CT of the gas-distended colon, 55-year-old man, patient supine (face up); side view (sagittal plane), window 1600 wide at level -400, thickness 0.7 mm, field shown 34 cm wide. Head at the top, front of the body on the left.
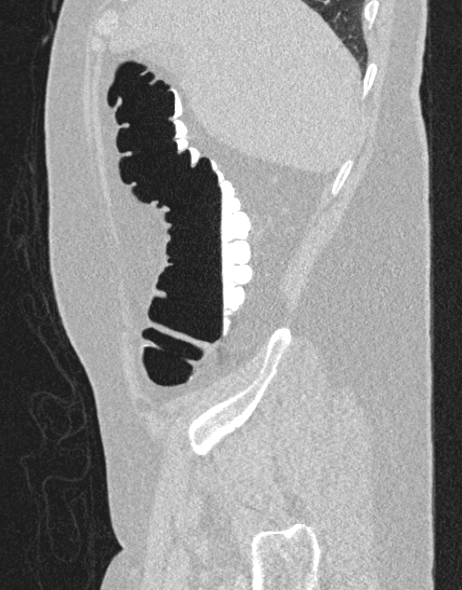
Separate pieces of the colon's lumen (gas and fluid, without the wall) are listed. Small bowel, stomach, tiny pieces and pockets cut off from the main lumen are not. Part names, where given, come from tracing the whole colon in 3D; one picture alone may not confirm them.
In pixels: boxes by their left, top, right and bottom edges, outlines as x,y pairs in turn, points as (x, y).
The plane lies 12 cm right of the midline. Colon lumen: 2 pieces.
Ascending colon near the cecum at outline (127,61,145,67,140,76,153,74,151,86,162,81,177,93,181,112,167,120,183,124,186,146,176,153,196,150,191,168,202,157,214,162,250,223,245,264,251,277,237,285,242,302,212,342,149,317,154,298,167,297,157,284,173,264,167,254,173,224,165,218,167,205,140,200,133,191,137,182,121,176,121,159,133,152,120,151,117,137,130,124,118,123,123,100,118,95,109,105,108,92): 5.7 cm wide, fluid fills about 20%, tagged (920 HU), fluid at (l=169, t=88, r=181, b=117), (l=172, t=120, r=186, b=149), (l=188, t=148, r=198, b=162) and (l=210, t=162, r=252, b=332). Cecum near the ascending colon at outline (149,328,189,343,201,352,197,359,187,357,183,359,191,366,190,373,184,382,163,385,150,378,143,360,145,347,159,351,162,348,143,337,143,331): 2.6 cm wide, gas only.